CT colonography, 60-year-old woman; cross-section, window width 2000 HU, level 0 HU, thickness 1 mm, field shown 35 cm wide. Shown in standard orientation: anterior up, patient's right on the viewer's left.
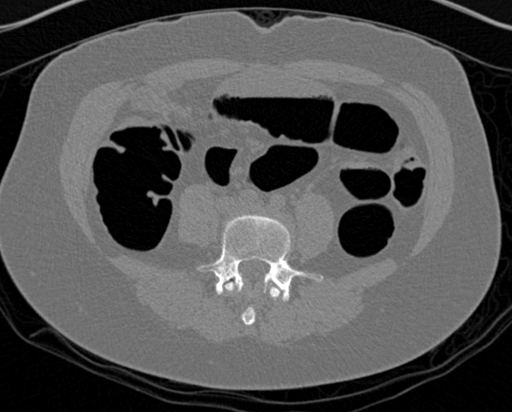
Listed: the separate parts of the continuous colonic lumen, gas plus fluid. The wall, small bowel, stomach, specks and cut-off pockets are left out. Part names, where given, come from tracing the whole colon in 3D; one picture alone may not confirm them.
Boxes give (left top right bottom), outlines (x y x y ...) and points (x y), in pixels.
Patient prone (lying on the front): fluid settles along the anterior wall.
The slice lies about 1 cm above the iliac crests. Colon lumen: 9 pieces.
Colon, on the patient's right, at (93 127 180 250): 3.6 cm wide, no fluid. Colon, on the patient's right, at (165 127 178 149): 0.4 cm wide, no fluid. Colon, on the patient's right, at (177 131 190 149): 0.5 cm wide, gas-filled, no fluid. Colon, near the midline, at (214 80 332 142): 4.1 cm wide, fluid fills about 35%, not tagged, about 30 HU, up to 14 mm deep, fluid at (217 80 331 100). Colon, near the midline, at (250 146 317 190): 2.6 cm wide, filled with gas. Colon, on the patient's left, at (334 96 397 152): 3.1 cm wide, almost all gas. Colon, on the patient's left, at (338 204 393 256): 3.4 cm wide, filled with gas. Colon, on the patient's left, at (340 159 389 198): 2.5 cm wide, fluid fills about 25%, untagged (40 HU), up to 8 mm deep, fluid at (340 159 380 170). Colon, on the patient's left, at (394 168 424 205): 1.8 cm wide, gas-filled, no fluid.
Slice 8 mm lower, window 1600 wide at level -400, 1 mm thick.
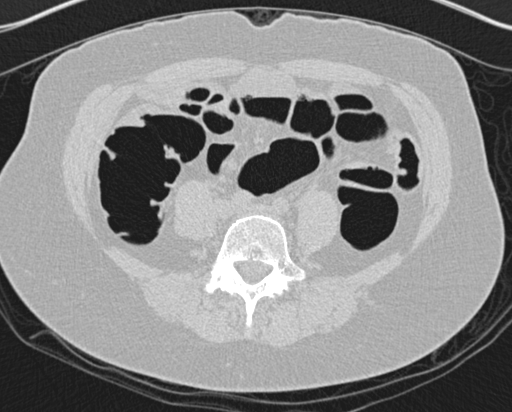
8 separate pieces of colon lumen.
Colon, on the patient's right, at outline (145 115 192 120 202 128 204 142 198 153 186 161 171 145 162 145 164 158 175 160 179 170 172 182 163 182 168 192 161 200 149 199 151 207 158 206 156 216 160 224 156 235 145 243 136 243 122 237 129 236 128 231 116 232 109 224 110 214 101 201 99 168 102 151 111 161 117 155 105 144 108 138 122 127 144 127): 3.8 cm wide, filled with gas. Colon, near the midline, at outline (288 138 313 143 318 156 316 167 272 192 256 195 241 187 239 175 248 160 268 153 273 142): 2.8 cm wide, filled with gas. Colon, on the patient's left, at outline (274 85 298 85 317 89 329 101 329 112 333 117 329 129 316 137 310 131 295 130 291 126 291 120 296 104 290 102 282 122 248 113 243 102 247 94 258 87): 2.5 cm wide, about 35% fluid, untagged (30 HU), up to 15 mm deep, fluid at (246 85 329 106). Colon, on the patient's left, at (322 138 332 155): 0.7 cm wide, gas only. Colon, on the patient's left, at (336 113 385 141): 1.8 cm wide, filled with gas. Colon, on the patient's left, at (338 187 397 249): 3.4 cm wide, no fluid. Colon, on the patient's left, at (340 167 391 187): 1.2 cm wide, no fluid. Colon, on the patient's left, at (398 139 417 187): 1.1 cm wide, no fluid.
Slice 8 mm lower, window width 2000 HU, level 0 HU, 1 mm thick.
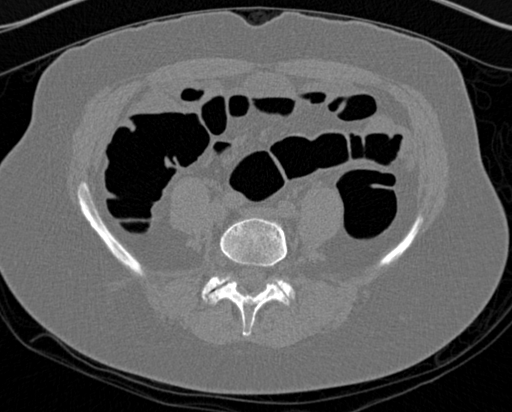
Colon lumen: 7 pieces.
Colon, on the patient's right, at outline (150 93 172 97 185 109 183 115 195 114 208 142 196 159 185 166 175 155 171 158 174 163 167 155 163 157 163 165 174 172 159 198 151 202 150 216 117 217 107 202 119 197 106 186 105 173 110 163 106 151 119 128 135 131 137 126 131 117 136 114 131 110): 4.0 cm wide, about 10% fluid, untagged (40 HU), up to 15 mm deep, fluid at (131 93 185 114). Colon, on the patient's right, at (122 223 148 231): 0.7 cm wide, no fluid. Colon, near the midline, at (230 151 283 200): 2.9 cm wide, gas only. Colon, near the midline, at (252 91 293 114): 1.5 cm wide, 35% of it is fluid, not tagged, about 40 HU, up to 8 mm deep, fluid at (252 91 290 101). Colon, on the patient's left, at (271 134 347 178): 2.5 cm wide, gas-filled, no fluid. Colon, on the patient's left, at (337 170 395 237): 3.2 cm wide, no fluid. Colon, on the patient's left, at (350 134 401 164): 1.8 cm wide, gas-filled, no fluid.